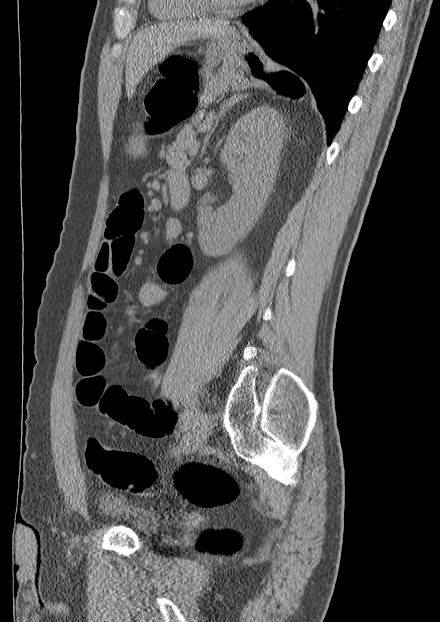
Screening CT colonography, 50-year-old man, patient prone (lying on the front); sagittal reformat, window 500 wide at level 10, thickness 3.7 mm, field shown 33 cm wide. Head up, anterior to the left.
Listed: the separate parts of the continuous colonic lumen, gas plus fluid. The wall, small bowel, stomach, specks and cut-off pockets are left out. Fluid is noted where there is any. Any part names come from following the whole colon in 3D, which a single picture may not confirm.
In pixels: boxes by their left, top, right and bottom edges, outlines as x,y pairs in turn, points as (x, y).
The plane lies 5 cm left of the midline. The open lumen of the colon shows in 4 places.
1. Sigmoid colon: outline (92,440,105,453,118,452,143,457,153,466,149,472,151,475,155,474,154,477,143,486,132,481,128,481,123,487,109,483,103,478,100,468,96,471,88,465,86,453); 2.4 cm wide.
2. Transverse colon: outline (176,56,195,65,196,80,190,89,190,93,196,98,195,106,186,117,168,127,156,126,155,131,150,131,148,126,155,126,151,120,157,120,146,107,146,97,159,81,175,85,179,83,160,70,165,61); 2.9 cm wide.
3. Upper rectum or lowest sigmoid colon: (l=177, t=465, r=236, b=506); 2.8 cm wide.
4. Rectum: (l=205, t=535, r=234, b=549); 1.0 cm wide.